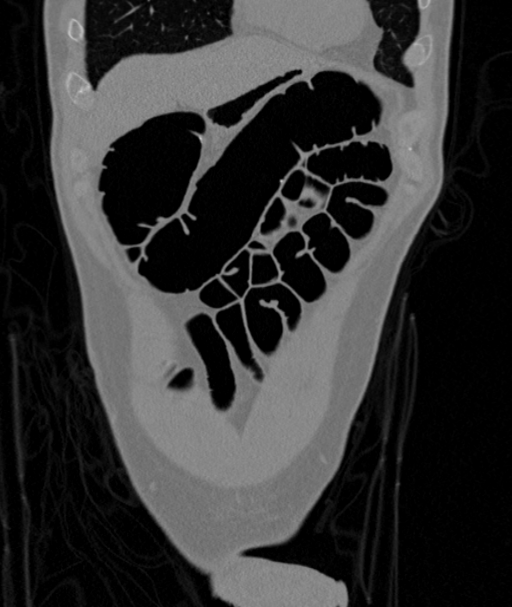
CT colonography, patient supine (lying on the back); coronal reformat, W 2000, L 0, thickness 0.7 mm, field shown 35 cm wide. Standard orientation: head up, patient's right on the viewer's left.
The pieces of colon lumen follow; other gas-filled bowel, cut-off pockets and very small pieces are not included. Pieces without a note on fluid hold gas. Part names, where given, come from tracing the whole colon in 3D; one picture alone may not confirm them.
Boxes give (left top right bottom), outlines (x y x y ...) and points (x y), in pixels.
The open lumen of the colon shows in 4 places.
1. Transverse colon running into the right colic (hepatic) flexure, on the patient's right: (99 112 204 243); 5.6 cm wide.
2. Transverse colon, on the patient's right: (128 248 139 260); 0.7 cm wide.
3. Transverse colon, across the midline: outline (325 71 365 85 379 104 377 123 372 118 363 134 352 125 351 137 319 147 313 143 309 150 292 141 299 157 278 180 247 241 219 272 193 290 163 291 152 284 139 265 148 260 146 247 155 234 177 218 189 235 182 215 197 219 189 212 196 184 233 139 271 98 301 81 313 91 311 79); 4.6 cm wide.
4. Cecum, on the patient's right: (170 370 191 386); 0.9 cm wide.